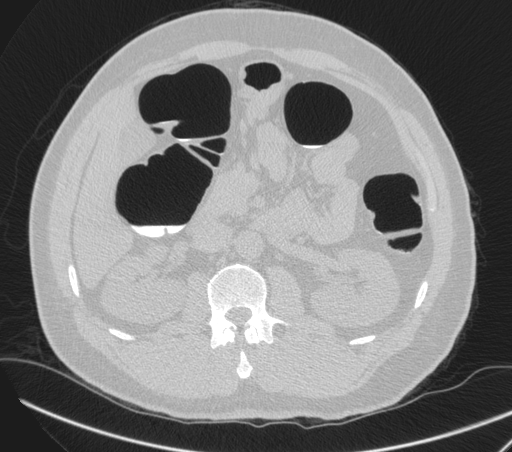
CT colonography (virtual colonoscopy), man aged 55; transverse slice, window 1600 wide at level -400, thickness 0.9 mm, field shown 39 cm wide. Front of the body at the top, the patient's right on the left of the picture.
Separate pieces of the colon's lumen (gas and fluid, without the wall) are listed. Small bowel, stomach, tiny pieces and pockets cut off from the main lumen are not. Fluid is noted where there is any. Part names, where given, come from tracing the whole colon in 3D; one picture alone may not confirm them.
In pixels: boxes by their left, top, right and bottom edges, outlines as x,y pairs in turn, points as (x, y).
Position: supine (lying on the back), as the fluid layers on the back side.
Level: about 8 cm above the iliac crests. 7 separate pieces of colon lumen.
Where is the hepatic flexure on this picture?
Hepatic flexure running into the ascending colon, on the patient's right, (l=116, t=144, r=211, b=236), 5.3 cm wide, fluid fills about 10%, tagged (690 HU), up to 11 mm deep, fluid at (l=132, t=223, r=183, b=236); on the patient's right, (l=190, t=146, r=218, b=165), 0.7 cm wide; near the midline, (l=202, t=139, r=224, b=152), 0.9 cm wide.
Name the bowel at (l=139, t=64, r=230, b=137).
Transverse colon near the hepatic flexure, 4.7 cm wide.
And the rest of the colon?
Transverse colon, on the patient's left, (l=285, t=82, r=351, b=144), 4.6 cm wide, gas, with bright residue at its wall.
Descending colon, on the patient's left, (l=364, t=174, r=421, b=231), 3.2 cm wide.
Descending colon near the splenic flexure, on the patient's left, outline (416,234,420,234,420,238,413,247,406,249,404,247,393,247,390,244,390,240,394,241,399,238,413,236), 0.9 cm wide.
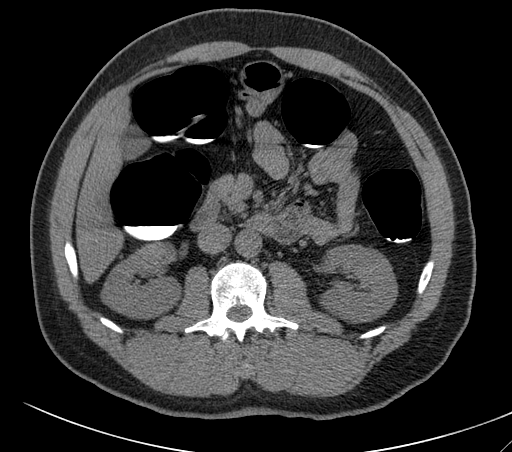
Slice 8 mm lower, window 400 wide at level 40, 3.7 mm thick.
The open lumen of the colon shows in 6 places.
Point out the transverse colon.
On the patient's right, outline (191,67,213,69,222,76,226,84,224,102,217,108,184,118,182,132,176,137,154,138,136,117,134,100,137,94,148,84), 3.9 cm wide, about 5% fluid, contrast-tagged, about 320 HU, up to 10 mm deep, fluid at (l=152, t=128, r=182, b=140); near the midline, outline (220,112,225,114,225,120,221,130,215,136,194,137,189,134,195,126), 1.4 cm wide, gas-filled; some tagged residue lies along the wall; on the patient's left, (l=283, t=79, r=340, b=143), 4.3 cm wide, gas, with bright residue at its wall.
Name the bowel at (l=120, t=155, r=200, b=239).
Hepatic flexure running into the ascending colon, 5.0 cm wide, fluid fills about 15%, tagged bright, near 710 HU, up to 13 mm deep, fluid at (l=125, t=223, r=178, b=239).
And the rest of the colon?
Hepatic flexure, on the patient's right, outline (188,151,196,153,202,157,206,162,208,171,206,180,204,182,201,181,197,175,179,157,179,154), 1.3 cm wide.
Descending colon, on the patient's left, (l=363, t=171, r=419, b=239), 3.9 cm wide, gas-filled; some tagged residue lies along the wall.
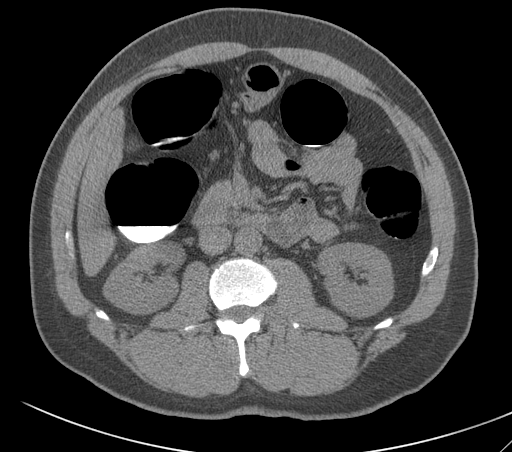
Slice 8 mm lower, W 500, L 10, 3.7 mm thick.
6 separate pieces of colon lumen.
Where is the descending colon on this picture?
On the patient's left, (l=368, t=168, r=419, b=211), 2.9 cm wide; on the patient's left, outline (413,217,416,219,414,227,412,231,406,235,398,236,393,232,389,232,384,227,384,225,386,224,394,223,397,221,402,222,407,218,409,219), 1.1 cm wide.
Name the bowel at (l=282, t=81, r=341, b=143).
Transverse colon, 4.0 cm wide.
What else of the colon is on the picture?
Hepatic flexure running into the ascending colon, on the patient's right, (l=107, t=159, r=196, b=242), 4.9 cm wide, fluid fills about 15%, tagged (730 HU), up to 15 mm deep, fluid at (l=118, t=223, r=176, b=242).
Transverse colon, on the patient's right, (l=133, t=76, r=210, b=138), 4.3 cm wide.
Transverse colon, on the patient's right, outline (190,71,202,73,215,80,219,87,217,96,213,97,189,73), 0.9 cm wide.